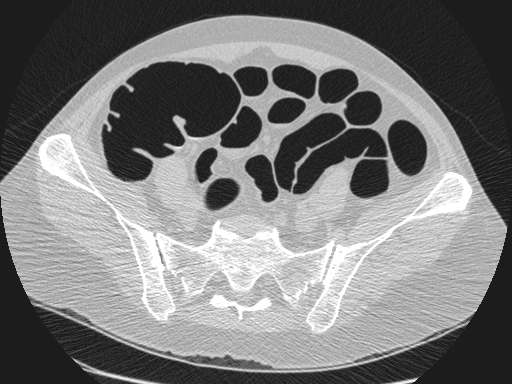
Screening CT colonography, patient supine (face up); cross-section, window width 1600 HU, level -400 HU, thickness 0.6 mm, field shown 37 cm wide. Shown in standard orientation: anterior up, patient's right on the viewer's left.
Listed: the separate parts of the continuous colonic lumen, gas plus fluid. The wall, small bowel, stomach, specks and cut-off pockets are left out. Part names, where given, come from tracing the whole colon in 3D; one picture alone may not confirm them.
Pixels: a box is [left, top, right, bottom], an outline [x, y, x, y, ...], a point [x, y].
The slice lies about 4 cm below the top of the iliac crests. Colon lumen: 3 pieces.
Cecum near the ascending colon, on the patient's right, at outline [166, 62, 201, 64, 227, 75, 237, 88, 239, 102, 222, 127, 202, 136, 188, 134, 184, 127, 186, 119, 174, 114, 171, 120, 183, 138, 182, 144, 163, 142, 173, 152, 161, 157, 133, 146, 131, 150, 148, 159, 151, 167, 144, 178, 123, 180, 108, 166, 102, 135, 104, 125, 108, 132, 112, 130, 109, 114, 115, 118, 121, 115, 110, 107, 113, 94, 121, 86, 133, 92, 135, 88, 127, 82, 129, 78, 150, 65]: 4.2 cm wide, gas-filled; some tagged residue lies along the wall. Sigmoid colon, near the midline, at [206, 179, 238, 208]: 1.8 cm wide, no fluid. Sigmoid colon near the descending colon, on the patient's left, at [388, 121, 425, 174]: 2.5 cm wide, gas-filled, no fluid.